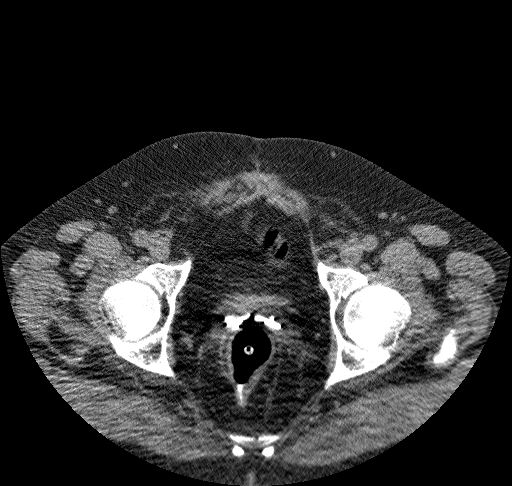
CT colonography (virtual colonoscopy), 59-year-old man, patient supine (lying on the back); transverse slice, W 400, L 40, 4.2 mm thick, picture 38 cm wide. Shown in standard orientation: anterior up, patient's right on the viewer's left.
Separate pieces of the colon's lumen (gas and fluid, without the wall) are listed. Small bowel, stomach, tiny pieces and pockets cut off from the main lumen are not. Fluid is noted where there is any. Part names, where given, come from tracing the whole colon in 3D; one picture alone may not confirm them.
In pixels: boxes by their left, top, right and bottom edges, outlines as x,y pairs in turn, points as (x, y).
Height: about 15 cm below the top of the iliac crests. Colon lumen: one piece.
1. Loop of colon, near the midline: outline (246,331,245,332,247,334,253,331,263,335,267,341,268,347,267,352,265,353,266,355,259,362,254,364,245,379,240,381,237,378,239,370,233,361,233,352,236,347,235,342,240,338,238,337); 2.3 cm wide.